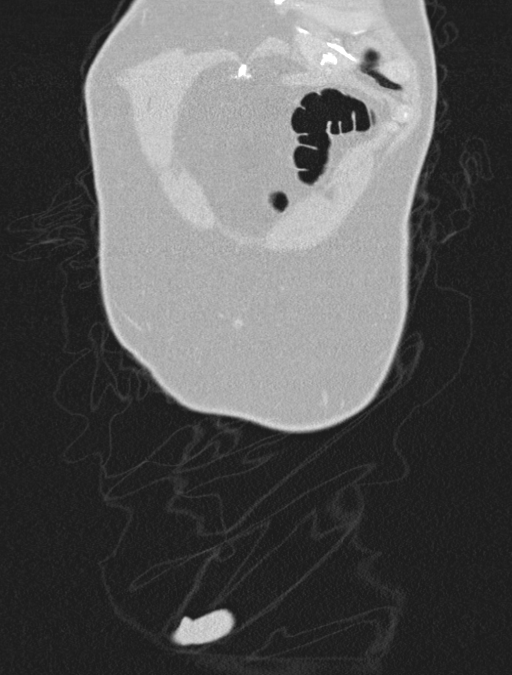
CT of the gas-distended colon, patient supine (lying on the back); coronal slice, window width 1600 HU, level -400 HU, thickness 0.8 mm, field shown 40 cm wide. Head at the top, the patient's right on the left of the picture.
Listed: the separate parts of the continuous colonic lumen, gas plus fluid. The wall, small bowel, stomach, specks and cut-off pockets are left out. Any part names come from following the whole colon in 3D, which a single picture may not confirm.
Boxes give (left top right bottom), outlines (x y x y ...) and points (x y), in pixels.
Colon lumen: 2 pieces.
1. Colon, near the midline: (274 194 286 210); 0.9 cm wide; no fluid.
2. Colon, on the patient's left: outline (327 89 362 102 369 125 363 130 356 129 356 113 353 110 350 113 350 130 343 132 342 122 338 120 338 132 332 133 332 121 327 120 324 130 329 141 326 160 317 177 307 182 299 172 308 169 297 166 294 154 299 146 316 151 318 147 300 142 299 137 309 133 297 132 292 125 292 117 298 108 306 109 301 103 306 95 316 93 320 96); 2.3 cm wide; no fluid.